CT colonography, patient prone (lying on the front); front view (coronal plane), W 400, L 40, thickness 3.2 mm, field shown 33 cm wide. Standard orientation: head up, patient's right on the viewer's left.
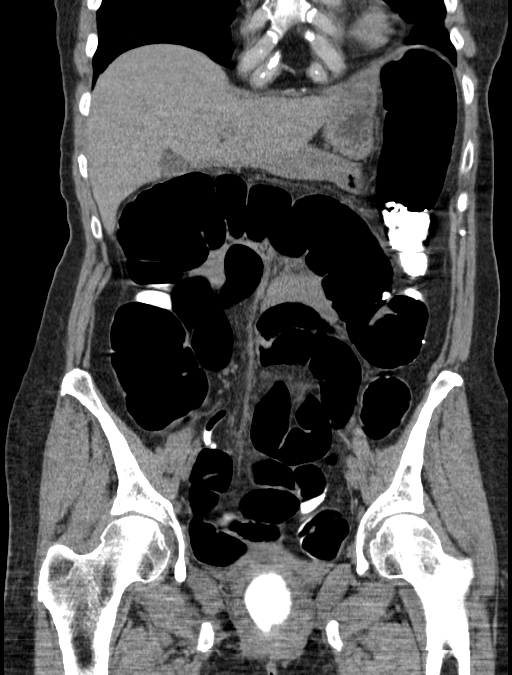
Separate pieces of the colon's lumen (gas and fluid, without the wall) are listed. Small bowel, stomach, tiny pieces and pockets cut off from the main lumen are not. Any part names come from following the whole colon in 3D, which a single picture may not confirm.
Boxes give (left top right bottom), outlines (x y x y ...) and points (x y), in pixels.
The open lumen of the colon shows in 10 places.
1. Loop of colon, on the patient's right: (112 304 206 429); 3.6 cm wide; filled with gas.
2. Loop of colon, across the midline: outline (194 173 210 179 216 201 220 177 239 179 245 210 252 189 262 187 286 194 290 213 303 199 325 197 356 215 390 270 363 327 370 330 389 315 405 319 392 304 398 296 417 301 425 319 415 355 392 366 367 359 328 295 323 281 330 274 307 261 310 248 294 254 276 246 269 234 254 237 245 227 235 233 225 216 217 246 210 246 205 227 197 230 207 252 193 267 128 256 120 241 124 210 130 204 138 210 138 197 159 184); 4.1 cm wide; gas, with bright residue at its wall.
3. Loop of colon, on the patient's right: (129 260 177 284); 1.3 cm wide; gas-filled; some tagged residue lies along the wall.
4. Loop of colon, on the patient's right: (141 293 168 305); 0.8 cm wide; filled with fluid, contrast-tagged, about 1360 HU.
5. Rectum, near the midline: (247 575 287 627); 2.5 cm wide; fluid-filled, almost no gas, contrast-tagged, about 1330 HU.
6. Loop of colon, on the patient's left: (296 467 323 508); 1.5 cm wide; fluid fills about 25%, contrast-tagged, about 750 HU, fluid at (301 484 323 507).
7. Loop of colon, on the patient's left: outline (322 514 326 514 334 524 341 524 344 522 347 526 347 531 338 543 338 546 327 556 319 556 303 544 305 539 315 535 318 527 318 519); 1.6 cm wide; gas-filled, no fluid.
8. Loop of colon, on the patient's left: (362 381 408 436); 2.6 cm wide; gas-filled, no fluid.
9. Loop of colon, on the patient's left: (379 52 455 251); 4.4 cm wide; about 15% fluid, contrast-tagged, about 1580 HU, fluid at (381 198 429 251).
10. Loop of colon, on the patient's left: (404 253 422 273); 1.1 cm wide; filled with fluid, tagged bright, near 1780 HU.